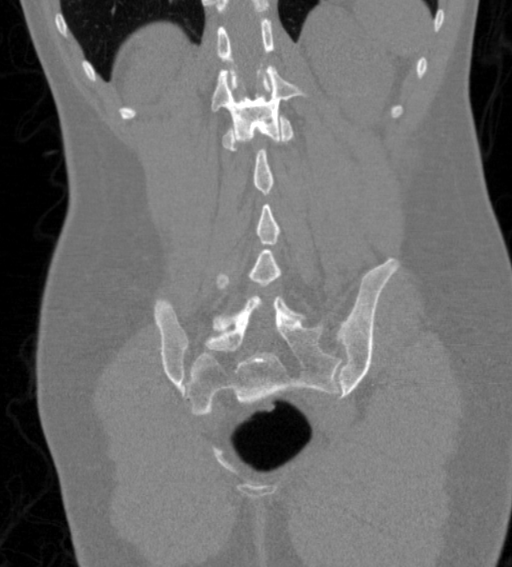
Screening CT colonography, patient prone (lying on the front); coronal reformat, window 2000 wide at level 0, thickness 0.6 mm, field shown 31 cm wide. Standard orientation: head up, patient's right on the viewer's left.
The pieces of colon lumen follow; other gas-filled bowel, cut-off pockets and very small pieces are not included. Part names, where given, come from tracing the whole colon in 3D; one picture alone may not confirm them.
In pixels: boxes by their left, top, right and bottom edges, outlines as x,y pairs in turn, points as (x, y).
One piece of colon lumen.
| Part | Side | Place | Width | Content |
| --- | --- | --- | --- | --- |
| rectum | near the midline | outline (278,402,288,404,302,416,309,428,309,435,307,441,284,461,269,469,258,469,247,462,237,449,234,439,236,432,254,420,253,416,274,411) | 3.0 cm | filled with gas |